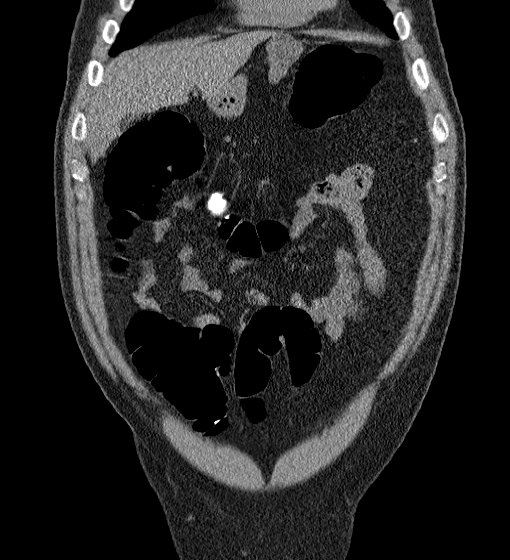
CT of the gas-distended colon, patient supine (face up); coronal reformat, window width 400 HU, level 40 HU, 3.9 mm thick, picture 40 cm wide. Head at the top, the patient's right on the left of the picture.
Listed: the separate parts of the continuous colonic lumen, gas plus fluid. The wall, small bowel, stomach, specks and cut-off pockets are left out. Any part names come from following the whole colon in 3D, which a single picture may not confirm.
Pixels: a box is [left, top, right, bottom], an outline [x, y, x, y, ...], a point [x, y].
Colon lumen: 11 pieces.
1. Right colic (hepatic) flexure running into the ascending colon, on the patient's right: outline [164, 113, 179, 115, 190, 128, 196, 129, 204, 153, 200, 164, 181, 177, 175, 174, 174, 161, 166, 165, 163, 170, 170, 176, 168, 182, 159, 186, 154, 181, 149, 184, 158, 191, 156, 200, 138, 204, 150, 209, 144, 213, 109, 205, 105, 183, 116, 183, 106, 173, 109, 157, 128, 131, 145, 122, 153, 129, 153, 119]; 4.0 cm wide; gas only.
2. Ascending colon, on the patient's right: outline [113, 210, 119, 210, 129, 214, 134, 221, 134, 223, 132, 225, 129, 225, 123, 233, 117, 233, 110, 227, 111, 222, 123, 222, 113, 214]; 0.9 cm wide; gas-filled, no fluid.
3. Ascending colon near the cecum, on the patient's right: outline [143, 313, 161, 315, 184, 330, 198, 331, 199, 342, 207, 327, 217, 327, 231, 335, 229, 361, 217, 363, 212, 369, 223, 400, 220, 397, 204, 412, 189, 418, 166, 395, 164, 387, 160, 389, 154, 384, 162, 367, 149, 379, 140, 370, 133, 356, 146, 342, 131, 350, 127, 331]; 4.0 cm wide; no fluid.
4. Upper cecum or lowest ascending colon, on the patient's right: outline [221, 410, 224, 412, 224, 414, 216, 418, 207, 429, 203, 430, 195, 425, 198, 421]; 0.9 cm wide; gas-filled, no fluid.
5. Upper cecum or lowest ascending colon, on the patient's right: [209, 419, 224, 432]; 0.4 cm wide; filled with gas.
6. Transverse colon, near the midline: [222, 219, 237, 235]; 0.7 cm wide; gas-filled, no fluid.
7. Transverse colon, near the midline: [229, 223, 259, 255]; 1.7 cm wide; gas-filled, no fluid.
8. Sigmoid colon, near the midline: outline [274, 308, 279, 312, 292, 308, 306, 314, 311, 322, 306, 330, 314, 330, 318, 338, 319, 348, 311, 353, 318, 360, 308, 377, 297, 383, 286, 337, 280, 333, 276, 336, 279, 347, 274, 352, 266, 352, 259, 346, 255, 348, 269, 362, 263, 387, 239, 394, 236, 363, 242, 336, 258, 313]; 2.6 cm wide; no fluid.
9. Sigmoid colon, near the midline: [246, 401, 258, 415]; 0.7 cm wide; filled with gas.
10. Transverse colon, near the midline: [258, 222, 285, 248]; 1.9 cm wide; no fluid.
11. Transverse colon near the left colic (splenic) flexure, on the patient's left: outline [328, 46, 342, 48, 359, 57, 375, 58, 380, 73, 372, 83, 360, 69, 359, 78, 369, 90, 364, 92, 355, 87, 353, 93, 363, 95, 363, 99, 352, 108, 331, 113, 318, 125, 306, 126, 298, 122, 291, 111, 293, 96, 300, 97, 294, 89, 296, 75, 302, 73, 300, 67, 307, 56, 315, 52, 323, 59, 325, 55, 320, 50]; 4.4 cm wide; filled with gas.